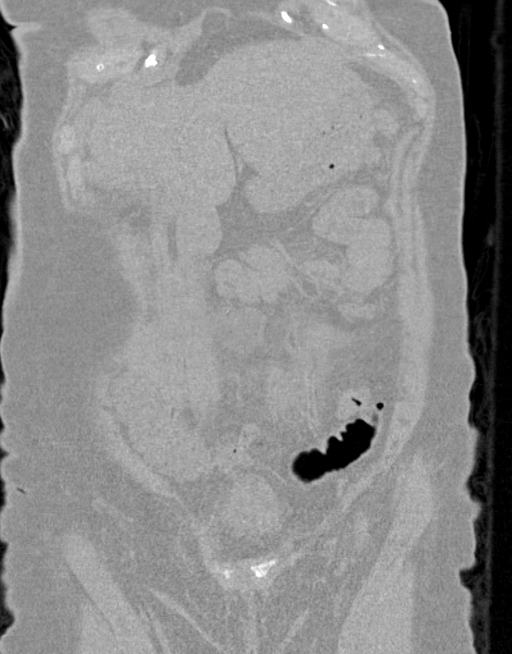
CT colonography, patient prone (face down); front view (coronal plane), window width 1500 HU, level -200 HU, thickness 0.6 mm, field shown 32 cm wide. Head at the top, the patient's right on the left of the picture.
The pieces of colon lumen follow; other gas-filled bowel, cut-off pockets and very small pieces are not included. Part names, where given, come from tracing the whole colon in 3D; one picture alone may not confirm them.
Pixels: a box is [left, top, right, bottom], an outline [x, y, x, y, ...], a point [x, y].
The open lumen of the colon shows in 4 places.
| Part | Side | Place | Width | Content |
| --- | --- | --- | --- | --- |
| upper cecum or lowest ascending colon | on the patient's right | [120, 410, 185, 428] | 1.2 cm | filled with fluid, untagged (30 HU) |
| cecum near the ascending colon | on the patient's right | outline [174, 433, 178, 433, 185, 438, 196, 438, 199, 440, 196, 452, 204, 458, 202, 466, 193, 466, 188, 458, 176, 464, 158, 460, 148, 448, 142, 446, 140, 443, 145, 439, 166, 440] | 1.6 cm | fluid-filled, almost no gas, not tagged, about 40 HU |
| transverse colon | near the midline | [222, 333, 288, 366] | 1.9 cm | both gas and fluid |
| sigmoid colon | on the patient's left | outline [357, 420, 362, 420, 373, 429, 368, 447, 357, 457, 344, 466, 325, 470, 312, 479, 302, 478, 294, 470, 295, 462, 300, 454, 316, 451, 325, 456, 330, 438, 342, 442, 344, 439, 342, 433, 346, 433, 347, 426, 354, 424] | 1.6 cm | gas-filled, no fluid |